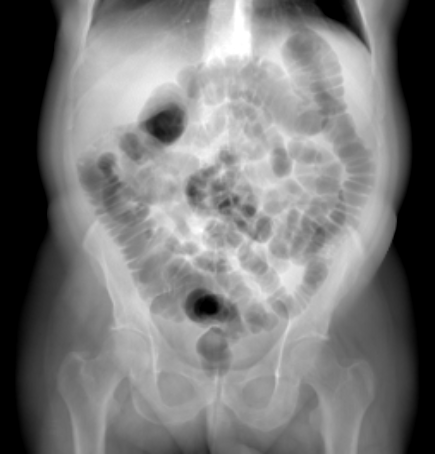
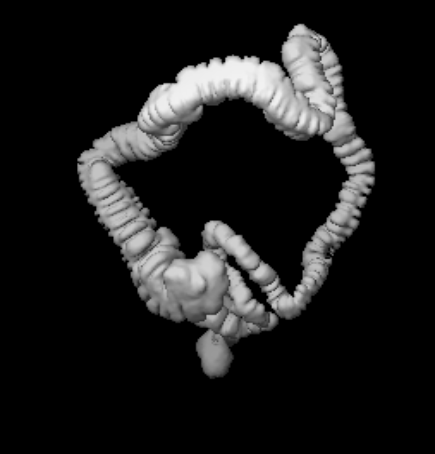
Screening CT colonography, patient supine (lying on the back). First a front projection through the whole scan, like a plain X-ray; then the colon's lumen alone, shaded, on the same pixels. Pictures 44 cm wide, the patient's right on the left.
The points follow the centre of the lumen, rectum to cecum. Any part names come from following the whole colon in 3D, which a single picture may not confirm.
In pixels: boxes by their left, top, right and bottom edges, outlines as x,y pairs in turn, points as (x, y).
Rectum: (209, 369), (210, 345), (233, 326), (223, 312).
Rectosigmoid region: (223, 312), (216, 305), (202, 304).
Sigmoid colon: (202, 304), (207, 313), (238, 329), (263, 322), (253, 312), (237, 288), (222, 271), (214, 239), (229, 242), (254, 266), (273, 289), (299, 300), (314, 276).
Junction of the sigmoid and descending colon: (314, 276), (319, 249), (341, 222), (350, 204).
Descending colon: (350, 204), (360, 167), (344, 139), (332, 108), (325, 70), (314, 54).
Splenic flexure: (314, 54), (302, 46), (308, 79).
Transverse colon: (308, 79), (316, 116), (291, 116), (267, 87), (231, 78), (194, 89), (164, 108), (162, 124), (166, 127), (158, 133).
Right colic (hepatic) flexure: (158, 133), (128, 141), (98, 164).
Ascending colon: (98, 164), (100, 185), (124, 217), (139, 242).
Upper cecum or lowest ascending colon: (139, 242), (160, 274).
Cecum: (160, 274), (188, 287), (197, 285).
Length along the centre, lowest rectum to cecum: 165 cm. Lumen volume: 1,370 mL gas, 60 mL fluid. The largest share of the fluid, 30 mL, is in the right colic (hepatic) flexure. The lumen is widest in the cecum (4.7 cm). Above the iliac crests, the splenic flexure rises 16 cm and the hepatic flexure 6 cm.